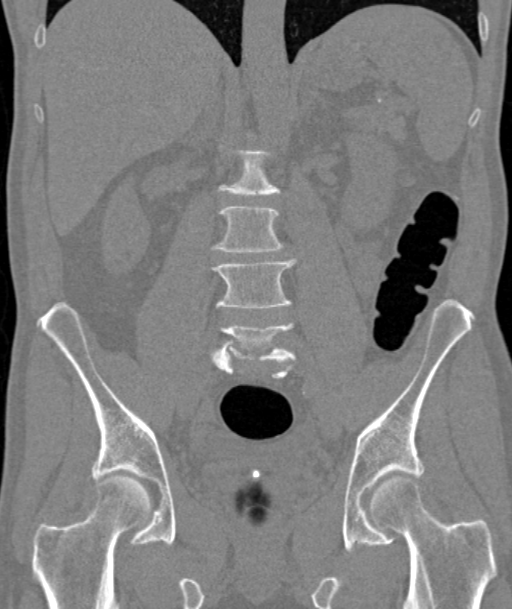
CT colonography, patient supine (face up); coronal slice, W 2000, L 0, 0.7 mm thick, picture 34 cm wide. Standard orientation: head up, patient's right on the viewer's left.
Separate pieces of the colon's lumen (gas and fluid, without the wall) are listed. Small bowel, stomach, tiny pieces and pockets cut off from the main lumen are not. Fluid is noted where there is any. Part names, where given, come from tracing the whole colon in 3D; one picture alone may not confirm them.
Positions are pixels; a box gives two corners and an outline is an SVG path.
The open lumen of the colon shows in 2 places.
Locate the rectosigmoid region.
Near the midline, x1=221 y1=386 x2=291 y2=438, 3.4 cm wide.
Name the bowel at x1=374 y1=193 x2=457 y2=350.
Descending colon near the sigmoid colon, 2.7 cm wide.